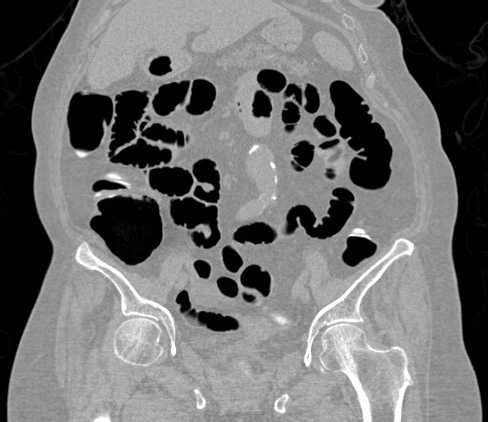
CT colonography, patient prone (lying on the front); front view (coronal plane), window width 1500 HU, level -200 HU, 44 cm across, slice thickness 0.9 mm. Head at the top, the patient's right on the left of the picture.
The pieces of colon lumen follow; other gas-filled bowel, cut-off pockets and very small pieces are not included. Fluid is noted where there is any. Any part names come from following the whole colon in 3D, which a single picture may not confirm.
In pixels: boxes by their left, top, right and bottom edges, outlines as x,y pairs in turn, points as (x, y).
5 separate pieces of colon lumen.
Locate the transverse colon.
On the patient's right, (l=68, t=93, r=112, b=149), 3.2 cm wide; left colic (splenic) flexure running into the transverse colon, on the patient's left, outline (335,81,344,82,357,93,362,99,360,104,368,108,366,113,371,116,369,122,381,127,383,137,391,148,388,179,380,187,365,188,351,179,352,160,366,160,367,157,358,153,364,147,351,147,348,142,351,135,343,137,340,134,342,125,335,116,335,104,330,92,330,86), 2.8 cm wide.
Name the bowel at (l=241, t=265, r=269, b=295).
Sigmoid colon, 1.9 cm wide.
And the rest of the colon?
Cecum, on the patient's right, outline (108,174,119,174,128,184,123,184,123,188,104,188,101,191,137,191,132,194,108,193,140,201,145,196,146,202,153,199,157,205,161,238,149,255,138,263,126,263,114,254,91,227,93,217,102,214,98,203,114,197,95,197,102,192,94,190,93,185,98,181,109,182), 5.2 cm wide, fluid fills about 5%, fluid at (l=109, t=179, r=128, b=184) and (l=95, t=191, r=137, b=197).
Sigmoid-descending junction, on the patient's left, (l=343, t=237, r=375, b=265), 1.9 cm wide, gas, with bright residue at its wall.